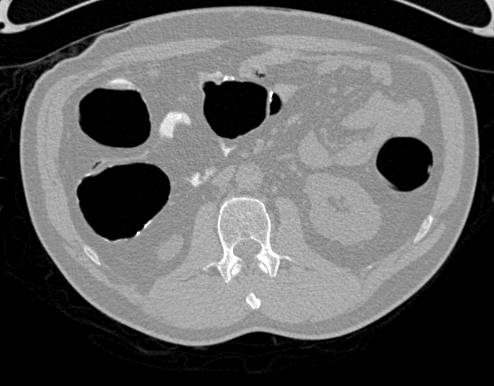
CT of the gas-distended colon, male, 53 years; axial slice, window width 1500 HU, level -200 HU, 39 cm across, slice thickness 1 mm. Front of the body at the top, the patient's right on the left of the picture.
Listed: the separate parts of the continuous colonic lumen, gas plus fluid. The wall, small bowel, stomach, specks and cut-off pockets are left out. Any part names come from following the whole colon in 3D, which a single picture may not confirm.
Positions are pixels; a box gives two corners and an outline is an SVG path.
The fluid lies against the anterior wall of the bowel, so the patient is prone (lying on the front).
The slice lies about 8 cm above the iliac crests. The open lumen of the colon shows in 5 places.
1. Ascending colon, on the patient's right: x1=77 y1=163 x2=169 y2=239; 5.3 cm wide; gas, with bright residue at its wall.
2. Transverse colon, on the patient's right: x1=80 y1=79 x2=149 y2=146; 4.8 cm wide; 10% of it is fluid, about 180 HU, up to 9 mm deep, fluid at x1=101 y1=79 x2=134 y2=90.
3. Transverse colon, near the midline: x1=201 y1=73 x2=266 y2=138; 4.3 cm wide; about 10% fluid, near 130 HU, up to 8 mm deep, fluid at x1=201 y1=73 x2=241 y2=82.
4. Transverse colon, near the midline: x1=270 y1=94 x2=280 y2=114; 0.7 cm wide; gas, with bright residue at its wall.
5. Descending colon, on the patient's left: x1=377 y1=138 x2=431 y2=190; 3.7 cm wide; filled with gas.
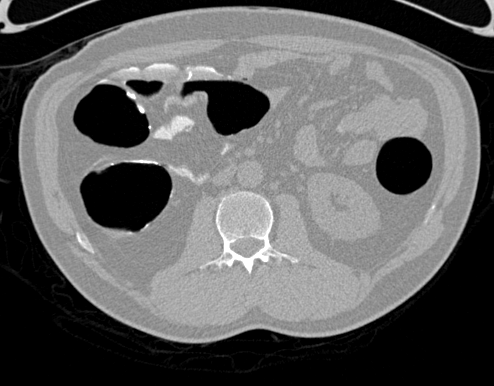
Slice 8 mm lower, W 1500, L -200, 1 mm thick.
The open lumen of the colon shows in 4 places.
1. Transverse colon, on the patient's right: outline M157 62L174 64L177 70L172 77L158 80L161 85L156 91L143 94L126 82L120 88L138 112L145 115L148 134L142 141L131 146L110 145L95 141L77 127L74 114L78 104L102 84L101 80L131 65L142 67Z; 4.3 cm wide; 25% of it is fluid, about 140 HU, up to 20 mm deep, fluid at x1=100 y1=62 x2=177 y2=87.
2. Ascending colon, on the patient's right: x1=81 y1=160 x2=171 y2=230; 5.0 cm wide; gas, with bright residue at its wall.
3. Transverse colon, near the midline: outline M195 64L215 67L232 76L231 82L248 85L260 92L268 100L267 110L251 126L228 134L218 132L208 116V93L203 89L182 93L187 82L184 79L185 68Z; 3.8 cm wide; about 20% fluid, about 160 HU, up to 14 mm deep, fluid at x1=184 y1=64 x2=233 y2=81.
4. Descending colon, on the patient's left: x1=376 y1=137 x2=431 y2=193; 4.2 cm wide; gas-filled, no fluid.
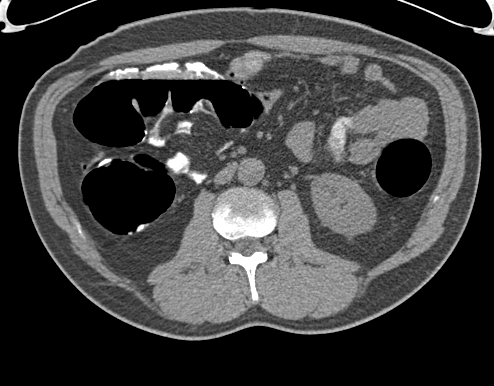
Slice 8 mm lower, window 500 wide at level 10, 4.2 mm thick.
The open lumen of the colon shows in 4 places.
1. Transverse colon, on the patient's right: outline M192 63L203 64L222 75L223 82L239 86L247 93L248 124H225L206 96L195 99L188 110H178L168 87L162 105L154 111L143 112L138 98H129L143 126V135L136 142L102 143L90 139L76 125L74 115L79 103L96 87L107 83L109 73Z; 4.2 cm wide; about 20% fluid, near 170 HU, up to 16 mm deep, fluid at x1=105 y1=63 x2=225 y2=82.
2. Ascending colon, on the patient's right: x1=83 y1=162 x2=174 y2=232; 4.8 cm wide; gas-filled; some tagged residue lies along the wall.
3. Ascending colon, on the patient's right: x1=136 y1=156 x2=159 y2=166; 0.6 cm wide; gas only.
4. Descending colon, on the patient's left: x1=377 y1=140 x2=429 y2=195; 3.8 cm wide; filled with gas.